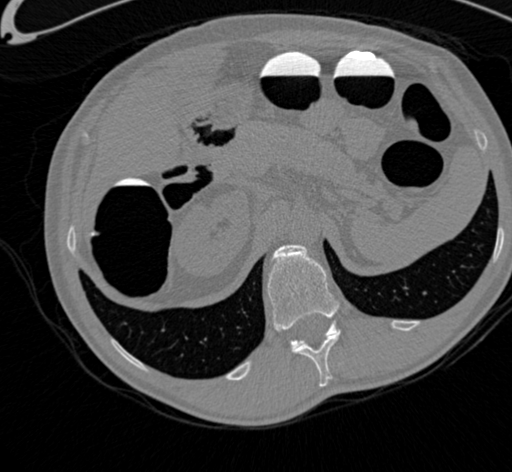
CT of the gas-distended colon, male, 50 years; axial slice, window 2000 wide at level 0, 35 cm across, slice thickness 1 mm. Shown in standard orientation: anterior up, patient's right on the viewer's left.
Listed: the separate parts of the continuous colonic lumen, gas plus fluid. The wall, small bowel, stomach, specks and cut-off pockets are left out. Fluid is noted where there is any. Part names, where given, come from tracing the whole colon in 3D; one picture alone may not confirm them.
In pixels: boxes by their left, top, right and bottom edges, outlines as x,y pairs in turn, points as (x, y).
The fluid lies against the anterior wall of the bowel, so the patient is prone.
The slice lies about 12 cm above the iliac crests. Colon lumen: 5 pieces.
1. Hepatic flexure running into the ascending colon, on the patient's right: (l=92, t=178, r=171, b=296); 4.8 cm wide; a little fluid, tagged bright, near 950 HU, up to 7 mm deep, fluid at (l=114, t=178, r=148, b=187).
2. Transverse colon, near the midline: (l=260, t=51, r=319, b=109); 3.8 cm wide; 45% of it is fluid, tagged bright, near 870 HU, up to 19 mm deep, fluid at (l=260, t=51, r=319, b=78).
3. Transverse colon, on the patient's left: (l=334, t=51, r=393, b=107); 3.5 cm wide; fluid fills about 45%, contrast-tagged, about 900 HU, up to 19 mm deep, fluid at (l=334, t=51, r=393, b=78).
4. Descending colon near the left colic (splenic) flexure, on the patient's left: (l=382, t=141, r=442, b=186); 3.1 cm wide.
5. Transverse colon, on the patient's left: outline (413,84,424,86,446,116,449,122,449,132,443,139,433,140,424,136,420,131,417,120,404,113,403,97,406,90); 2.1 cm wide.